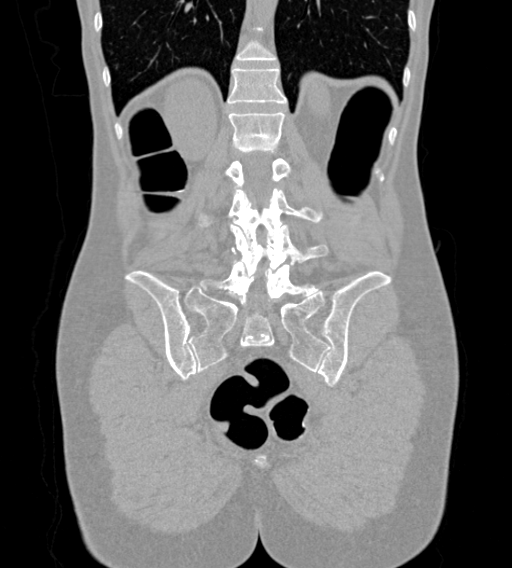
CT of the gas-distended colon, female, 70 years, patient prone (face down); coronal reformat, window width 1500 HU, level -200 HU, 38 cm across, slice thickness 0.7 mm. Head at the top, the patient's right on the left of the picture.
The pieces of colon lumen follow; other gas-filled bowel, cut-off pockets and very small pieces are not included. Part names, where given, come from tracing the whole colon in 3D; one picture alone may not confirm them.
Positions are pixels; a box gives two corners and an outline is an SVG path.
Colon lumen: 6 pieces.
| Part | Side | Place | Width | Content |
| --- | --- | --- | --- | --- |
| right colic (hepatic) flexure running into the ascending colon | on the patient's right | x1=129 y1=109 x2=171 y2=155 | 2.7 cm | gas-filled, no fluid |
| ascending colon near the right colic (hepatic) flexure | on the patient's right | x1=138 y1=151 x2=186 y2=191 | 2.8 cm | no fluid |
| ascending colon | on the patient's right | x1=144 y1=194 x2=178 y2=211 | 1.2 cm | gas only |
| sigmoid colon near the rectum | near the midline | outline M259 359L277 364L287 377L288 386L260 406L250 403L242 406V412L261 419L267 431L265 440L259 446L247 448L227 436L230 421L214 418L211 402L218 387L233 376H240L252 387H258L259 380L245 368Z | 2.4 cm | gas only |
| sigmoid colon | near the midline | x1=270 y1=396 x2=307 y2=439 | 2.1 cm | gas-filled, no fluid |
| descending colon near the splenic flexure | on the patient's left | outline M366 87L377 88L387 96L390 115L365 187L356 195L340 194L329 178L328 165L341 115L349 100Z | 3.4 cm | gas only |